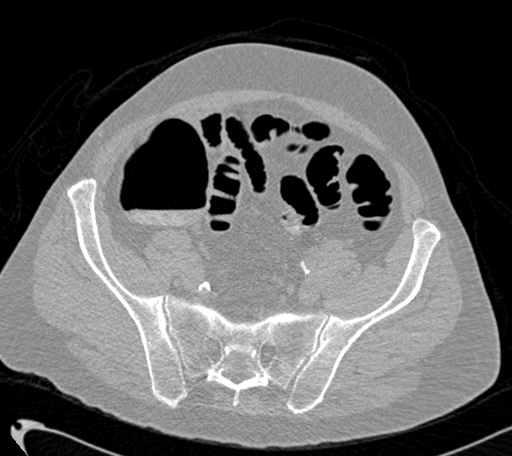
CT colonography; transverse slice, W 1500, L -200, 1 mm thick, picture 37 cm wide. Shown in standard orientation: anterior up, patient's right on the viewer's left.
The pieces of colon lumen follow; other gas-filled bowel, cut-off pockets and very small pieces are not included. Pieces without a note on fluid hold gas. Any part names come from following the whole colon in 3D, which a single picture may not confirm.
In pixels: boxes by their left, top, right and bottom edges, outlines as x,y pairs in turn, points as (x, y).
The fluid lies against the back wall of the bowel, so the patient is supine (lying on the back).
The slice lies about 6 cm below the iliac crests. The open lumen of the colon shows in 6 places.
1. Cecum, on the patient's right: (l=121, t=119, r=207, b=227); 5.9 cm wide; about 20% fluid, near 110 HU, up to 15 mm deep, fluid at (l=124, t=207, r=204, b=227).
2. Sigmoid colon, on the patient's right: (l=209, t=196, r=234, b=213); 1.1 cm wide.
3. Sigmoid colon, on the patient's right: (l=211, t=221, r=228, b=229); 0.7 cm wide.
4. Sigmoid colon, near the midline: outline (219,165,225,165,237,172,227,170,222,172,222,174,227,178,238,181,238,191,235,195,215,188,214,177,217,174,216,170); 1.1 cm wide.
5. Sigmoid colon near the descending colon, on the patient's left: outline (360,155,370,157,389,183,384,195,390,196,391,200,387,205,388,211,385,215,364,216,359,213,359,207,369,206,371,202,369,200,356,202,353,198,353,192,359,187,359,184,349,182,346,177,348,170); 2.0 cm wide.
6. Sigmoid-descending junction, on the patient's left: (l=364, t=222, r=379, b=229); 0.5 cm wide.